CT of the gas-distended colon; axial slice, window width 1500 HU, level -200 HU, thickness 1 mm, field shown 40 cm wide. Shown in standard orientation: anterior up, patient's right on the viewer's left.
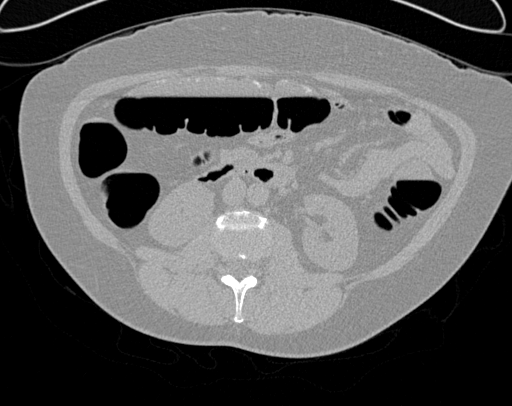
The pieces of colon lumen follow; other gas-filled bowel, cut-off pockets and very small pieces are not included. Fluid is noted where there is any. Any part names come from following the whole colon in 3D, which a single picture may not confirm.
Pixels: a box is [left, top, right, bottom], an outline [x, y, x, y, ...], a point [x, y].
Position: prone (face down), as the fluid layers on the anterior side.
Level: about 7 cm above the iliac crests. Colon lumen: 5 pieces.
Transverse colon, on the patient's right, at [79, 117, 126, 177]: 3.6 cm wide, about 5% fluid, up to 5 mm deep, fluid at [88, 117, 104, 123]. Ascending colon, on the patient's right, at [106, 174, 158, 227]: 3.4 cm wide. Transverse colon, across the midline, at [115, 74, 329, 135]: 4.1 cm wide, fluid fills about 35%, untagged (30 HU), up to 21 mm deep, fluid at [128, 74, 319, 100]. Descending colon, on the patient's left, at [375, 213, 391, 229]: 0.7 cm wide. Descending colon, on the patient's left, at [388, 162, 440, 216]: 3.1 cm wide, fluid fills about 30%, not tagged, about 40 HU, up to 16 mm deep, fluid at [394, 162, 435, 181].